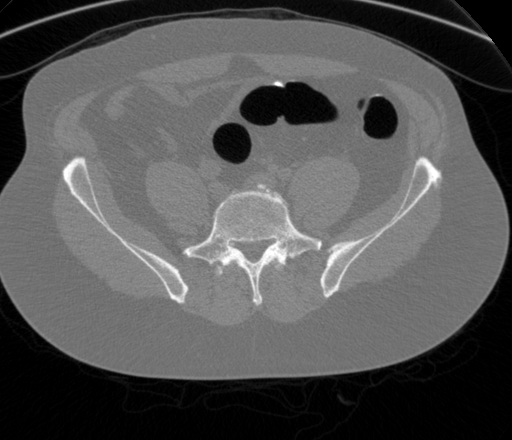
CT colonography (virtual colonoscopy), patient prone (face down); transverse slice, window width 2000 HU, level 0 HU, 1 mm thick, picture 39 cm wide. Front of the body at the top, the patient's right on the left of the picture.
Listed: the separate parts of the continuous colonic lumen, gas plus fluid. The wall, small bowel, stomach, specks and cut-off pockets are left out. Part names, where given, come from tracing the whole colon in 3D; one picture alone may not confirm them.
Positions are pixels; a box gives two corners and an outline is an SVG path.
The slice lies about 3 cm below the iliac crests. 3 separate pieces of colon lumen.
1. Loop of colon, near the midline: x1=214 y1=124 x2=250 y2=161; 2.6 cm wide; filled with gas.
2. Loop of colon, on the patient's left: x1=241 y1=83 x2=335 y2=124; 2.9 cm wide; gas, with bright residue at its wall.
3. Loop of colon, on the patient's left: x1=365 y1=97 x2=396 y2=137; 2.4 cm wide; gas-filled, no fluid.